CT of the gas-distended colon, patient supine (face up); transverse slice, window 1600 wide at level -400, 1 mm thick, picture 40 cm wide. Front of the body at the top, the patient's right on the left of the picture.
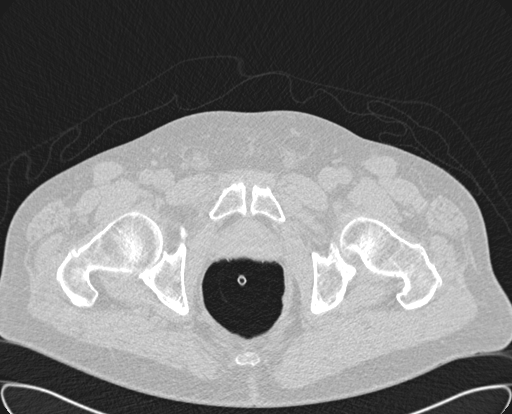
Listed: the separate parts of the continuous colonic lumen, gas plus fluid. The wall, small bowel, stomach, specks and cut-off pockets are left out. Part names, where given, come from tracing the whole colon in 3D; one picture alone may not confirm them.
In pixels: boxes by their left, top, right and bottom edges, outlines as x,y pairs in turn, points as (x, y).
The slice lies about 16 cm below the top of the iliac crests. Colon lumen: one piece.
1. Rectum, near the midline: (l=203, t=260, r=283, b=337); 5.6 cm wide; filled with gas.
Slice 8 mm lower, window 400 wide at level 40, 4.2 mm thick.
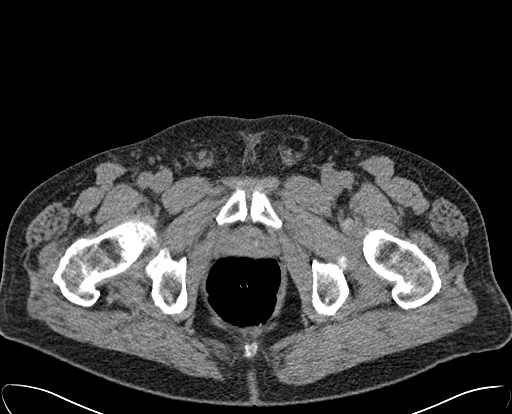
One piece of colon lumen.
1. Rectum, near the midline: (l=208, t=260, r=279, b=323); 4.8 cm wide; no fluid.
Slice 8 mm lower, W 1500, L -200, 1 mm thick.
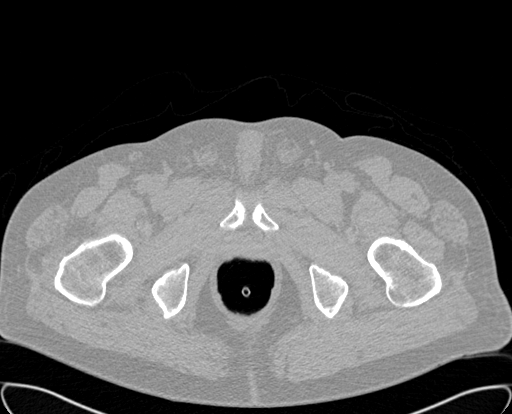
The open lumen of the colon shows in one place.
1. Rectum, near the midline: (l=218, t=259, r=273, b=313); 3.9 cm wide; filled with gas.